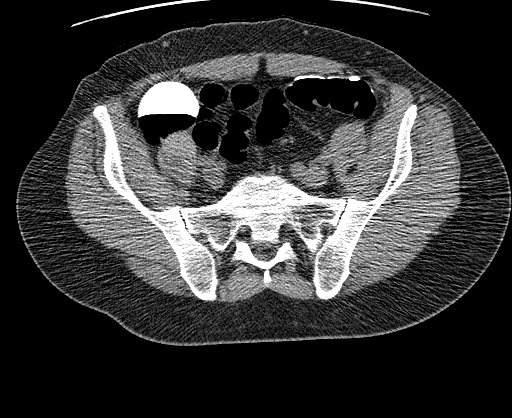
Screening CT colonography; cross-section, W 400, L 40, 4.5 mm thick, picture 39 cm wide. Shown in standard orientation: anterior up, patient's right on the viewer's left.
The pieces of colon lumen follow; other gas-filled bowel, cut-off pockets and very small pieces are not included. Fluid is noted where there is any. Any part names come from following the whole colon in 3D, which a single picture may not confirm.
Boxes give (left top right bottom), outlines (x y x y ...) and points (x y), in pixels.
The fluid lies against the anterior wall of the bowel, so the patient is prone (lying on the front).
Level: about 6 cm below the top of the iliac crests. The open lumen of the colon shows in 2 places.
| Part | Side | Place | Width | Content |
| --- | --- | --- | --- | --- |
| colon | on the patient's right | (140 83 194 140) | 3.6 cm | 70% of it is fluid, tagged (1270 HU), up to 27 mm deep, fluid at (140 83 194 118) |
| colon | on the patient's left | outline (310 75 337 76 345 81 349 77 357 77 370 92 372 104 369 112 361 116 357 113 362 103 358 98 352 101 349 111 333 107 330 100 324 105 315 95 309 101 311 108 298 104 289 97 288 90 292 92 295 89 299 77) | 2.0 cm | fluid fills about 5%, contrast-tagged, about 370 HU, up to 5 mm deep, fluid at (304 75 332 80) and (348 77 358 81) |
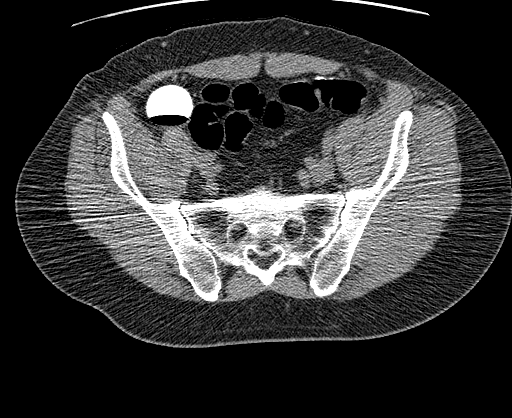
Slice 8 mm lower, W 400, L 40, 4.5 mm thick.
3 separate pieces of colon lumen.
| Part | Side | Place | Width | Content |
| --- | --- | --- | --- | --- |
| colon | on the patient's right | (151 86 188 123) | 2.6 cm | fluid fills about 85%, tagged (1230 HU), up to 24 mm deep, fluid at (151 86 188 117) |
| colon | on the patient's left | outline (301 83 309 87 316 101 316 106 314 109 311 110 306 108 308 103 305 101 298 104 294 104 285 100 282 97 281 90 284 87) | 1.5 cm | gas |
| colon | on the patient's left | outline (322 80 326 82 334 80 357 85 361 91 360 97 357 100 358 106 350 112 344 111 340 107 334 107 333 103 336 96 335 94 332 93 328 99 325 100 323 97 322 86 316 84 318 81) | 1.8 cm | gas |
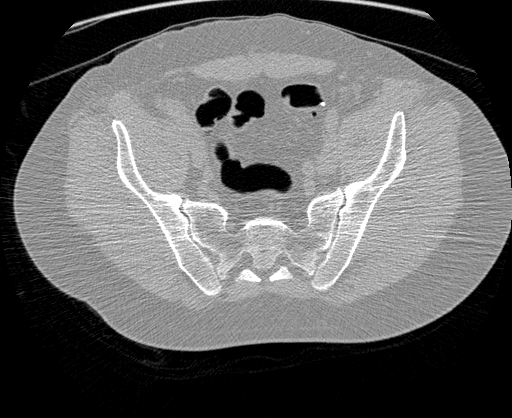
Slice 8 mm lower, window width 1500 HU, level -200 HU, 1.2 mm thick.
Colon lumen: 2 pieces.
| Part | Side | Place | Width |
| --- | --- | --- | --- |
| colon | near the midline | outline (222 146 227 154 225 159 239 162 242 169 257 164 279 168 288 175 289 179 287 180 290 181 288 187 285 187 286 190 264 187 252 191 239 191 239 189 226 185 222 181 221 174 225 160 220 159 216 153 218 148) | 1.9 cm |
| colon | on the patient's left | (282 85 321 106) | 1.6 cm |